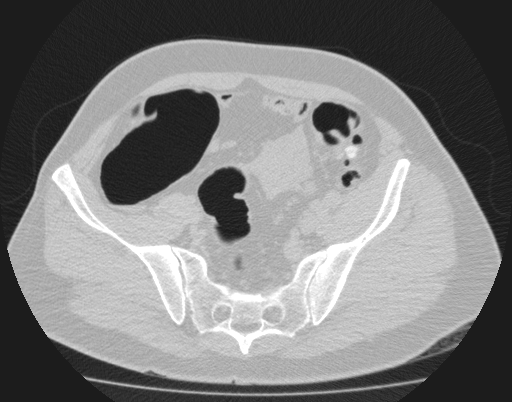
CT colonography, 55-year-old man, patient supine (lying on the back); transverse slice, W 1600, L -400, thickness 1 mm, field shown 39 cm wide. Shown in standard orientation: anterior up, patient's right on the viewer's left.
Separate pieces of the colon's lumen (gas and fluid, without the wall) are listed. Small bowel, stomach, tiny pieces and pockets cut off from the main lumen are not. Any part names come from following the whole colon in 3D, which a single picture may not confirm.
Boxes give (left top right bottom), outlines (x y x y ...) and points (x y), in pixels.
Height: about 8 cm below the top of the iliac crests. Colon lumen: 3 pieces.
Cecum, on the patient's right, at outline (180 90 208 93 218 109 216 127 199 159 187 172 145 198 134 203 112 202 101 182 104 160 128 134 157 117 156 109 145 113 149 98): 4.8 cm wide, filled with gas. Sigmoid colon, near the midline, at (198 168 248 238): 2.5 cm wide, gas only. Sigmoid colon, on the patient's left, at outline (323 103 331 103 342 106 355 114 354 116 349 114 345 121 348 130 347 135 338 128 334 127 325 132 333 138 335 141 334 143 327 141 324 135 325 133 319 130 314 124 313 114): 2.0 cm wide, no fluid.